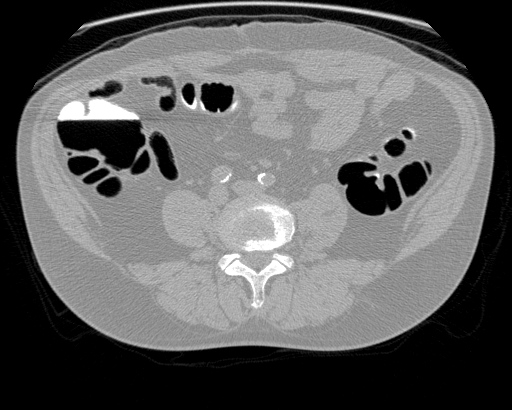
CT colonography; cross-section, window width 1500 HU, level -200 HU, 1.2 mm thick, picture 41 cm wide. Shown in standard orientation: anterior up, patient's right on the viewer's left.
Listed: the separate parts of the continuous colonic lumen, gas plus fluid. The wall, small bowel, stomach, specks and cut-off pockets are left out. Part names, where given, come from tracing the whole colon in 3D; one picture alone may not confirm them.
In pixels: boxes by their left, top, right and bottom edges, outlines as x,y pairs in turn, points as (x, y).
Patient prone (face down): fluid settles along the anterior wall.
The slice lies about 1 cm above the top of the iliac crests. The open lumen of the colon shows in 10 places.
1. Cecum, on the patient's right: (l=58, t=99, r=144, b=167); 3.8 cm wide; fluid fills about 35%, tagged bright, near 860 HU, up to 19 mm deep, fluid at (l=59, t=99, r=137, b=122).
2. Cecum near the ascending colon, on the patient's right: (l=68, t=157, r=97, b=174); 1.4 cm wide; gas only.
3. Cecum-ascending junction, on the patient's right: (l=84, t=169, r=108, b=182); 0.7 cm wide; no fluid.
4. Ascending colon near the cecum, on the patient's right: (l=97, t=178, r=119, b=195); 1.2 cm wide; filled with gas.
5. Cecum, on the patient's right: (l=132, t=151, r=148, b=172); 0.9 cm wide; gas only.
6. Sigmoid colon, on the patient's right: (l=182, t=84, r=193, b=103); 0.9 cm wide; gas-filled; some tagged residue lies along the wall.
7. Sigmoid colon, on the patient's right: (l=201, t=83, r=232, b=111); 1.9 cm wide; gas-filled; some tagged residue lies along the wall.
8. Descending colon near the sigmoid colon, on the patient's left: outline (358,162,375,166,373,169,364,170,362,174,367,178,375,177,373,182,382,192,385,190,384,177,389,175,394,179,400,198,400,203,395,208,391,209,387,203,382,213,368,214,352,205,346,193,348,184,342,183,338,174,344,165); 2.5 cm wide; no fluid.
9. Junction of the sigmoid and descending colon, on the patient's left: (l=385, t=139, r=404, b=155); 1.2 cm wide; gas only.
10. Descending colon, on the patient's left: (l=399, t=162, r=426, b=195); 1.9 cm wide; no fluid.